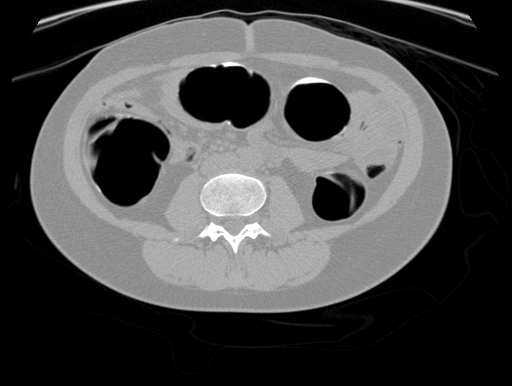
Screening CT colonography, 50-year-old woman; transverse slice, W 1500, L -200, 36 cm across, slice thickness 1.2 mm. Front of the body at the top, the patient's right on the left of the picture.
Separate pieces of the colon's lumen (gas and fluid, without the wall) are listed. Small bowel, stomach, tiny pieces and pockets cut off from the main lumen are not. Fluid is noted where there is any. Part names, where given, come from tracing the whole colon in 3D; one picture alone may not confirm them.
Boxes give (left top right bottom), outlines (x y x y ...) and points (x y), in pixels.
The fluid lies against the anterior wall of the bowel, so the patient is prone.
The slice lies about 3 cm above the iliac crests. 6 separate pieces of colon lumen.
Cecum-ascending junction, on the patient's right, at (90 118 113 131): 0.5 cm wide. Cecum-ascending junction, on the patient's right, at (93 119 168 205): 4.2 cm wide. Transverse colon, near the midline, at (179 62 269 127): 4.0 cm wide, a little fluid, tagged bright, near 440 HU, up to 4 mm deep, fluid at (208 62 241 67). Transverse colon, on the patient's left, at (285 77 349 140): 4.1 cm wide, fluid fills about 5%, tagged bright, near 850 HU, fluid at (294 77 328 87). Descending colon, on the patient's left, at (313 177 349 219): 2.5 cm wide. Descending colon, on the patient's left, at (352 184 363 207): 0.5 cm wide.